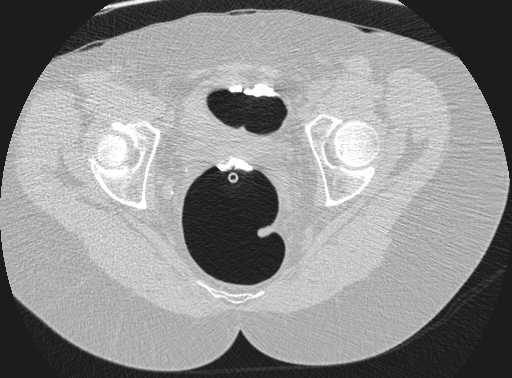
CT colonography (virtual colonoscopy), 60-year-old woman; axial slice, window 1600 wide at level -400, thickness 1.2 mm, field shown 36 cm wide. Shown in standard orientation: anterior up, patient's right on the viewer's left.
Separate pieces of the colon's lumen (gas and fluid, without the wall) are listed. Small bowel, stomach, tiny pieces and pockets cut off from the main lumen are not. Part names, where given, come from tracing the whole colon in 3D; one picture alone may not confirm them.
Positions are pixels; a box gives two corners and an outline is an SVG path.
Patient prone (face down): fluid settles along the front wall.
The slice lies about 12 cm below the top of the iliac crests. Colon lumen: 2 pieces.
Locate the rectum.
Near the midline, x1=183 y1=160 x2=284 y2=284, 5.5 cm wide, under 5% fluid, tagged bright, near 1030 HU, up to 9 mm deep, fluid at x1=217 y1=160 x2=253 y2=172.
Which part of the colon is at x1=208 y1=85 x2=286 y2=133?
Sigmoid colon, 3.1 cm wide, about 15% fluid, contrast-tagged, about 1320 HU, up to 10 mm deep, fluid at x1=227 y1=85 x2=277 y2=98.